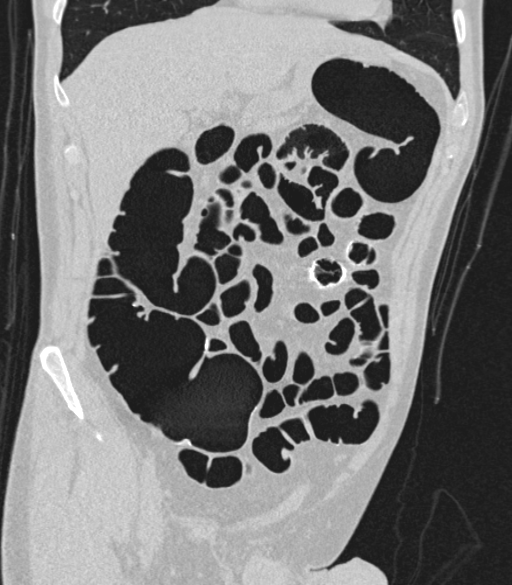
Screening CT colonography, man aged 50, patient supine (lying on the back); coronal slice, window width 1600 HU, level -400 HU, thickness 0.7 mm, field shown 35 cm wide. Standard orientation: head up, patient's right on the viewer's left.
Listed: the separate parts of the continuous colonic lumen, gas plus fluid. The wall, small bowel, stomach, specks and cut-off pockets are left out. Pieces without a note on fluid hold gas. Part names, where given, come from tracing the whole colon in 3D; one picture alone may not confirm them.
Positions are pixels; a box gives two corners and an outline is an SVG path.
The open lumen of the colon shows in 8 places.
1. Ascending colon running into the cecum, on the patient's right: outline M102 278H115L132 292L130 304L142 307L138 318L148 321L158 311L189 319L202 330V353L189 381L205 357L222 354L237 355L255 370L261 394L237 449L210 451L187 437L170 438L161 424L144 421L129 407L110 378L119 364L106 370L97 353L101 344L92 345L89 338L88 326L96 318L89 315L91 299L128 294L94 293Z; 5.1 cm wide; gas-filled; some tagged residue lies along the wall.
2. Ascending colon, on the patient's right: x1=98 y1=259 x2=111 y2=275; 0.8 cm wide.
3. Transverse colon near the hepatic flexure, on the patient's right: outline M171 148L186 156L188 168H168L165 172L188 176L192 184L190 205L180 221L182 238L175 245L178 258L171 274L172 291H179L178 278L190 258L203 260L214 277L210 298L191 314L152 303L138 286L121 275L114 258L120 251L109 244L110 235L117 230L116 218L126 214L121 203L133 177L151 156Z; 4.1 cm wide.
4. Sigmoid colon, on the patient's right: outline M184 450H192L206 455L205 470L207 472L212 465L213 459L234 457L241 465L240 477L228 486H209L205 479L199 481L188 474L179 458L180 452Z; 1.9 cm wide.
5. Sigmoid colon, near the midline: outline M270 427H276L283 438L293 447L292 449H288L285 446L280 448L281 458L284 461L289 460L288 466L280 472L270 470L253 452L254 439L259 437L260 433L265 432Z; 1.9 cm wide.
6. Sigmoid colon, on the patient's left: outline M292 419L300 420L308 436V439H301L297 443L285 430L281 428V424L286 422L287 420Z; 1.1 cm wide.
7. Sigmoid colon, on the patient's left: x1=308 y1=402 x2=378 y2=443; 2.1 cm wide.
8. Transverse colon near the splenic flexure, on the patient's left: outline M339 58L358 62L363 68L392 71L410 84L436 114L439 131L429 164L419 185L402 200L373 198L355 174V161L365 147L372 148L368 159L386 148L398 155L400 147L414 139L413 135L408 134L396 143L360 129L327 110L314 95L312 81L316 70Z; 4.4 cm wide.